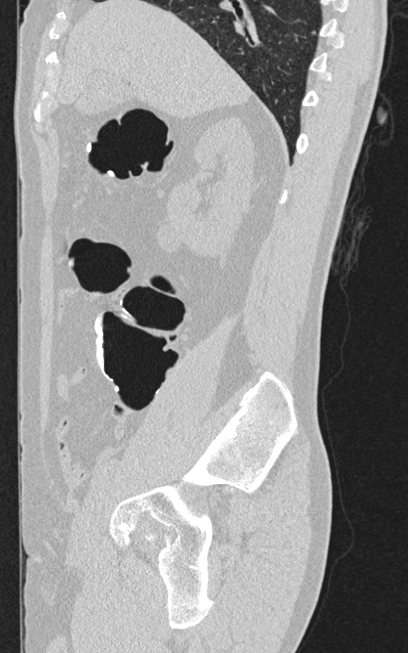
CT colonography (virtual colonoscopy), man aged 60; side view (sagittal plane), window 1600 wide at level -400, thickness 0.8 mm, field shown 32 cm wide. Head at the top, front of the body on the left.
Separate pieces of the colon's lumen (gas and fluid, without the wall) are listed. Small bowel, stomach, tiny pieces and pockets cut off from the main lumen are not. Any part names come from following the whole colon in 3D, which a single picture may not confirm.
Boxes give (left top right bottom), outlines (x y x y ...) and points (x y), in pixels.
Patient prone (face down): fluid settles along the front wall.
The plane lies 6 cm right of the midline. The open lumen of the colon shows in 5 places.
| Part | Place | Width | Content |
| --- | --- | --- | --- |
| transverse colon | (69 238 130 292) | 3.7 cm | gas only |
| transverse colon running into the right colic (hepatic) flexure | (89 110 172 178) | 3.7 cm | gas-filled; some tagged residue lies along the wall |
| cecum | outline (106 312 130 327 163 338 165 344 161 349 177 354 152 398 140 408 126 404 119 386 102 373 97 357 95 321) | 4.6 cm | about 10% fluid, tagged (1200 HU), up to 8 mm deep, fluid at (95 315 104 368) |
| upper cecum or lowest ascending colon | (120 287 184 330) | 2.8 cm | almost all gas |
| upper cecum or lowest ascending colon | (151 276 173 293) | 0.9 cm | filled with gas |